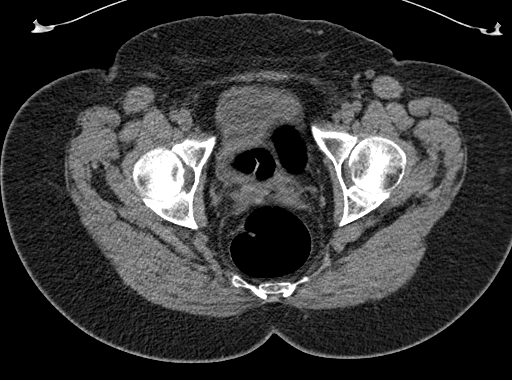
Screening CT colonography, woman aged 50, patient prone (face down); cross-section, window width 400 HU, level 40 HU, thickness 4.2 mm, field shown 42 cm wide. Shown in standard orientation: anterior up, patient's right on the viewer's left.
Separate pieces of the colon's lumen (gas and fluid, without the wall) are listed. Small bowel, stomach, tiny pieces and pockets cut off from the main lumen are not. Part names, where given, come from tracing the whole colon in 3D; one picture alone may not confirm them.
Boxes give (left top right bottom), outlines (x y x y ...) and points (x y), in pixels.
Level: about 13 cm below the top of the iliac crests. The open lumen of the colon shows in 2 places.
1. Rectum, near the midline: (231 210 309 275); 4.4 cm wide; gas-filled, no fluid.
2. Sigmoid colon, near the midline: outline (287 133 287 135 290 135 294 139 301 149 302 153 300 161 294 166 289 164 284 158 279 144 280 137); 1.5 cm wide; gas-filled, no fluid.
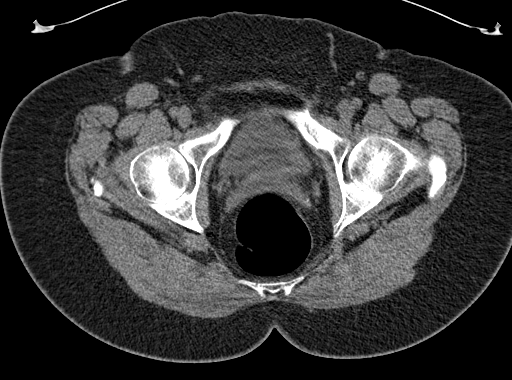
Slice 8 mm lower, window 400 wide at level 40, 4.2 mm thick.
Colon lumen: one piece.
1. Rectum, near the midline: (238 199 309 273); 4.6 cm wide; no fluid.
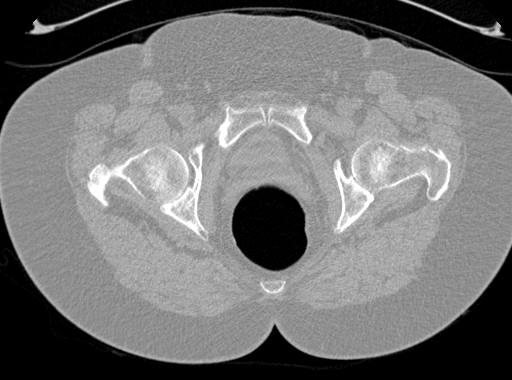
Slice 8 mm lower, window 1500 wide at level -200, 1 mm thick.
One piece of colon lumen.
1. Rectum, near the midline: (233 187 306 269); 5.8 cm wide; no fluid.